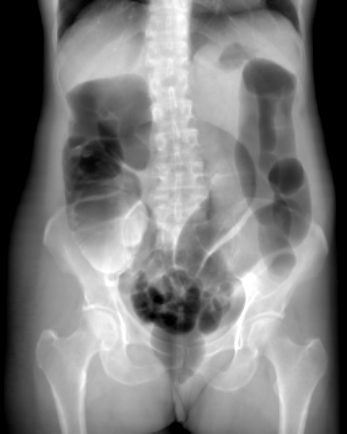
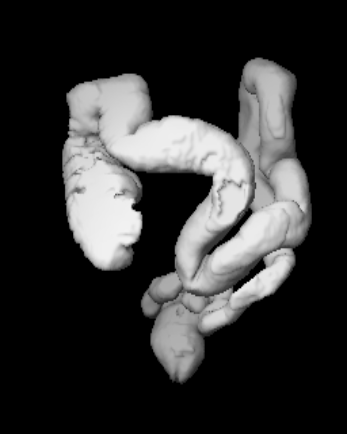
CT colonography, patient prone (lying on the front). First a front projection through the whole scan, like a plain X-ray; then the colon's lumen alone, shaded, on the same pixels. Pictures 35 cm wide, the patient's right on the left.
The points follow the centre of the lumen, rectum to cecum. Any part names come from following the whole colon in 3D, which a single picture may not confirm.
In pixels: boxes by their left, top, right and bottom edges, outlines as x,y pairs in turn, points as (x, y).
Rectum: (181, 375) -> (166, 342) -> (192, 323) -> (206, 311).
Upper rectum or lowest sigmoid colon: (206, 311) -> (178, 301) -> (157, 295).
Sigmoid colon: (157, 295) -> (171, 279) -> (196, 290) -> (212, 299) -> (224, 297) -> (207, 323) -> (234, 309) -> (256, 284) -> (282, 265).
Sigmoid-descending junction: (282, 265) -> (272, 241) -> (267, 206) -> (258, 191).
Descending colon: (258, 191) -> (252, 158) -> (258, 118) -> (257, 98).
Splenic flexure: (257, 98) -> (268, 77) -> (276, 103) -> (276, 122).
Transverse colon: (276, 122) -> (280, 158) -> (287, 177) -> (294, 202) -> (288, 232) -> (251, 241) -> (223, 269) -> (195, 277) -> (196, 241) -> (220, 211) -> (239, 177) -> (216, 146) -> (177, 143) -> (140, 153) -> (126, 126) -> (129, 116).
Right colic (hepatic) flexure: (129, 116) -> (108, 96) -> (92, 114).
Ascending colon: (92, 114) -> (98, 151) -> (93, 177) -> (96, 193).
Upper cecum or lowest ascending colon: (96, 193) -> (84, 225).
Cecum: (84, 225) -> (106, 247).
Length along the centre, lowest rectum to cecum: 163 cm. It holds 1,590 mL of gas and 230 mL of fluid. The largest share of the fluid, 110 mL, is in the transverse colon. Widest in the transverse colon, 4.0 cm. The splenic flexure is 12 cm and the hepatic flexure 9 cm above the iliac crests. The transverse colon dips 9 cm below the iliac crests.